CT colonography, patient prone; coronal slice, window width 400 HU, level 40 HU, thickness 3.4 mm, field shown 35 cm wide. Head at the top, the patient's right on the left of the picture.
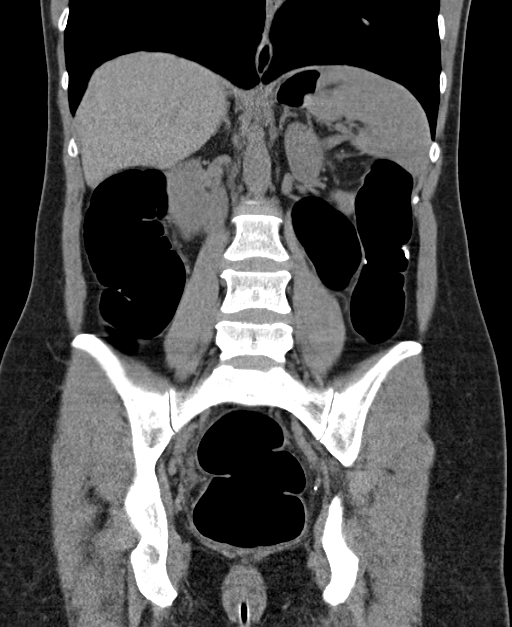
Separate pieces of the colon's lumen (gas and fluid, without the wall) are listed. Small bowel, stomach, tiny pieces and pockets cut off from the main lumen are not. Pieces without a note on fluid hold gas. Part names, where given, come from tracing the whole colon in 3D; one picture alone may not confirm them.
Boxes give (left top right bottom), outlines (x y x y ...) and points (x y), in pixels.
The open lumen of the colon shows in 4 places.
1. Right colic (hepatic) flexure running into the ascending colon, on the patient's right: (85 171 183 337); 4.6 cm wide.
2. Rectum near the sigmoid colon, near the midline: (194 413 303 545); 4.8 cm wide.
3. Sigmoid colon, on the patient's left: (294 199 359 287); 3.5 cm wide.
4. Descending colon, on the patient's left: (351 163 410 338); 3.7 cm wide; gas-filled; some tagged residue lies along the wall.